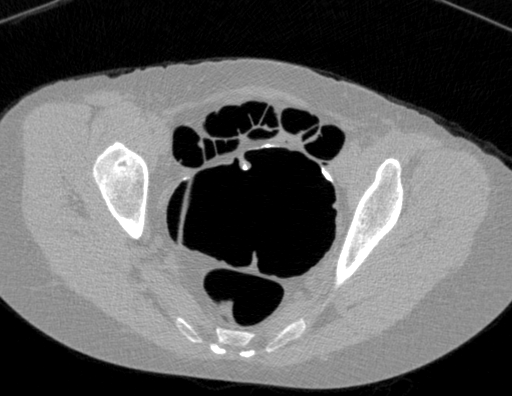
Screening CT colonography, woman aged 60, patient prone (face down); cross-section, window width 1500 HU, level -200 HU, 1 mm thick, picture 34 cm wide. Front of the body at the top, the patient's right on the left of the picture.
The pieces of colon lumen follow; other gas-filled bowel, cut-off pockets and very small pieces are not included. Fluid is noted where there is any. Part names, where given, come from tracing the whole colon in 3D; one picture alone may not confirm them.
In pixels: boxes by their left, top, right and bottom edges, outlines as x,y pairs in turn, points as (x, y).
Level: about 10 cm below the iliac crests. 3 separate pieces of colon lumen.
1. Loop of colon, on the patient's right: outline (182,183,185,183,185,187,183,190,179,207,179,214,176,226,176,236,174,239,168,227,168,206,176,189); 0.8 cm wide.
2. Loop of colon, across the midline: (l=184, t=148, r=335, b=276); 6.7 cm wide; gas, with bright residue at its wall.
3. Loop of colon, near the midline: outline (222,269,278,284,282,289,279,302,269,314,257,322,237,322,233,313,234,301,231,298,216,300,205,288,206,276); 2.8 cm wide.